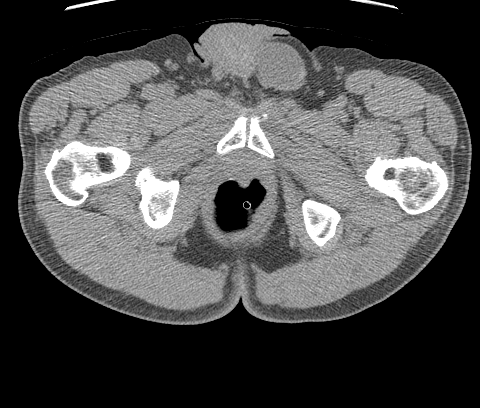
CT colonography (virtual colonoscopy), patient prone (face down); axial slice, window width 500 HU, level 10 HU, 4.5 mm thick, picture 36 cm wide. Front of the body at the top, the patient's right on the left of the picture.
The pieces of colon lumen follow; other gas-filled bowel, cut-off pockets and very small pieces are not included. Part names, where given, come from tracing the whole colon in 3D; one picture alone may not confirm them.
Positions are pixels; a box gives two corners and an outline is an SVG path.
Level: about 17 cm below the iliac crests. The open lumen of the colon shows in one place.
1. Rectum, near the midline: outline M254 180L263 189V193L260 198H256L257 202L254 205L248 199L241 202V207L244 210L243 222L240 225L223 223L220 220V212L222 209L216 200L220 187L227 182H232L237 188L245 191L251 186Z; 1.8 cm wide; filled with gas.